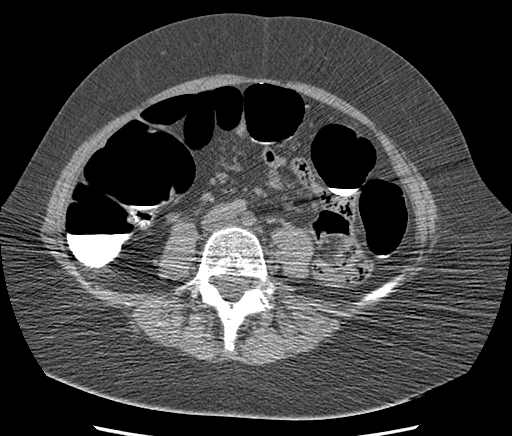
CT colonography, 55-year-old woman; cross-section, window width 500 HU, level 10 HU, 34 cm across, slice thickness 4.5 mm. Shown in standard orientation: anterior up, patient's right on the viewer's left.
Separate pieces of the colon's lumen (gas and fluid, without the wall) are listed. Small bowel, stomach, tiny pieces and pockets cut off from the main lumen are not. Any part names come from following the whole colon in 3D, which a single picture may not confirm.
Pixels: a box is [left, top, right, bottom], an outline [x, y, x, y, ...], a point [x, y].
Position: supine (lying on the back), as the fluid layers on the posterior side.
The slice lies at the top of the iliac crests. Colon lumen: 5 pieces.
| Part | Side | Place | Width | Content |
| --- | --- | --- | --- | --- |
| cecum | on the patient's right | [67, 185, 129, 265] | 3.7 cm | fluid fills about 45%, tagged (1720 HU), up to 23 mm deep, fluid at [68, 231, 127, 265] |
| ascending colon | on the patient's right | outline [133, 121, 141, 124, 143, 135, 172, 137, 185, 148, 193, 164, 193, 176, 183, 189, 179, 189, 170, 168, 165, 181, 168, 191, 159, 196, 154, 207, 147, 209, 135, 207, 134, 202, 102, 188, 85, 174, 93, 156] | 4.4 cm | under 5% fluid, tagged (560 HU), up to 4 mm deep, fluid at [135, 204, 154, 209] |
| transverse colon | on the patient's left | [245, 85, 302, 138] | 3.1 cm | gas only |
| transverse colon | on the patient's left | [312, 125, 374, 195] | 3.2 cm | about 5% fluid, tagged bright, near 1960 HU, up to 7 mm deep, fluid at [330, 186, 355, 195] |
| descending colon near the sigmoid colon | on the patient's left | [360, 181, 406, 256] | 2.8 cm | gas only |
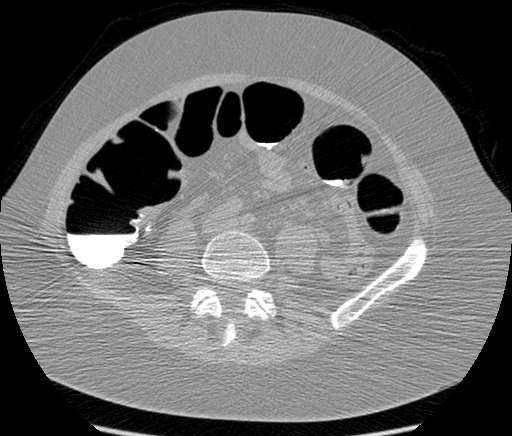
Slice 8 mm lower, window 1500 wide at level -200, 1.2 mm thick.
Colon lumen: 5 pieces.
| Part | Side | Place | Width | Content |
| --- | --- | --- | --- | --- |
| cecum near the ascending colon | on the patient's right | outline [132, 121, 166, 140, 180, 163, 179, 169, 167, 169, 166, 178, 178, 180, 179, 186, 169, 199, 134, 210, 137, 216, 129, 217, 127, 223, 134, 229, 135, 240, 123, 247, 119, 259, 101, 268, 90, 267, 76, 258, 68, 240, 66, 219, 69, 206, 75, 202, 72, 193, 81, 176, 115, 193, 100, 167, 90, 171, 87, 166, 108, 141, 114, 145, 123, 143, 125, 140, 118, 132] | 4.1 cm | about 20% fluid, contrast-tagged, about 2060 HU, up to 25 mm deep, fluid at [68, 231, 136, 268] |
| transverse colon | near the midline | [243, 82, 303, 142] | 3.4 cm | gas-filled; some tagged residue lies along the wall |
| transverse colon | on the patient's left | [313, 125, 370, 185] | 3.1 cm | 5% of it is fluid, tagged bright, near 1740 HU, up to 6 mm deep, fluid at [324, 177, 343, 185] |
| sigmoid-descending junction | on the patient's left | [358, 174, 402, 210] | 2.2 cm | filled with gas |
| descending colon near the sigmoid colon | on the patient's left | [368, 215, 398, 232] | 1.1 cm | gas-filled, no fluid |
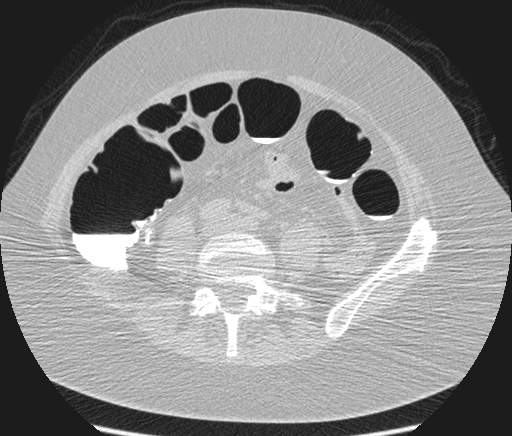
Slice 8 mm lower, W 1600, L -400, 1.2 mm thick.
4 separate pieces of colon lumen.
| Part | Side | Place | Width | Content |
| --- | --- | --- | --- | --- |
| cecum near the ascending colon | on the patient's right | outline [126, 126, 131, 126, 143, 141, 168, 151, 178, 164, 168, 167, 170, 182, 182, 182, 174, 196, 152, 210, 152, 220, 142, 226, 135, 223, 135, 218, 129, 222, 136, 240, 124, 249, 123, 269, 115, 269, 83, 256, 75, 244, 70, 218, 79, 178, 89, 167, 95, 174, 98, 172, 95, 157] | 4.8 cm | fluid fills about 20%, tagged bright, near 1880 HU, up to 26 mm deep, fluid at [135, 214, 155, 226] and [73, 231, 136, 269] |
| transverse colon | near the midline | [238, 78, 300, 143] | 3.5 cm | about 5% fluid, tagged bright, near 2260 HU, up to 5 mm deep, fluid at [252, 137, 277, 143] |
| transverse colon | on the patient's left | [306, 110, 370, 183] | 3.1 cm | a little fluid, tagged bright, near 980 HU, up to 5 mm deep, fluid at [326, 176, 344, 183] |
| sigmoid-descending junction | on the patient's left | [353, 170, 398, 214] | 2.7 cm | gas-filled; some tagged residue lies along the wall |